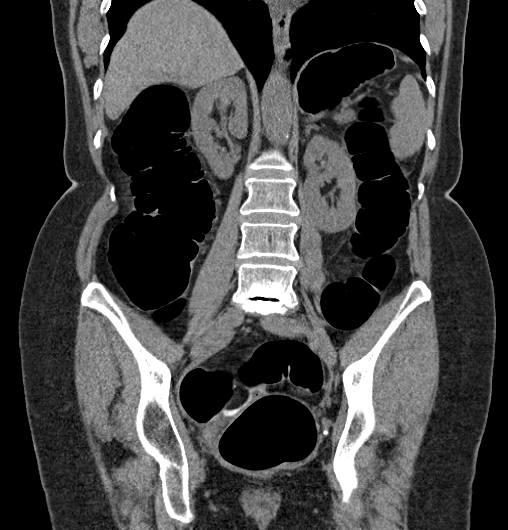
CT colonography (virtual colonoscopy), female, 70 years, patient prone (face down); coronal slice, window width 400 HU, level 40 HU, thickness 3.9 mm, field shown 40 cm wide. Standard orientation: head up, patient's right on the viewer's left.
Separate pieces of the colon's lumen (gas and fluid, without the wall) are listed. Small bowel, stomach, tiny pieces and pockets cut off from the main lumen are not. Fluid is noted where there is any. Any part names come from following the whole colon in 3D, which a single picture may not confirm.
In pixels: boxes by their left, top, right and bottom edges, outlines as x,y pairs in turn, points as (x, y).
Colon lumen: 11 pieces.
1. Right colic (hepatic) flexure running into the ascending colon, on the patient's right: outline (160,86,184,98,187,123,167,133,181,135,176,139,184,144,170,151,188,148,183,158,194,154,199,167,191,172,202,174,187,181,205,181,213,217,209,228,198,232,200,240,188,237,196,252,187,262,183,290,144,308,128,293,109,253,119,225,137,235,126,223,132,213,143,219,163,214,157,206,138,209,136,198,152,192,136,194,132,187,135,175,155,167,128,173,120,158,135,147,117,151,113,136,136,99); 5.3 cm wide.
2. Ascending colon, on the patient's right: (l=159, t=304, r=180, b=317); 0.7 cm wide.
3. Sigmoid colon, on the patient's right: (l=181, t=369, r=227, b=421); 3.0 cm wide.
4. Rectum, near the midline: (l=220, t=397, r=315, b=468); 5.0 cm wide.
5. Sigmoid colon, near the midline: (l=253, t=342, r=321, b=389); 2.3 cm wide.
6. Junction of the sigmoid and descending colon, on the patient's left: (l=322, t=279, r=377, b=327); 2.5 cm wide.
7. Descending colon, on the patient's left: (l=346, t=123, r=385, b=152); 2.1 cm wide.
8. Descending colon, on the patient's left: (l=353, t=150, r=396, b=179); 2.0 cm wide.
9. Descending colon, on the patient's left: (l=354, t=175, r=408, b=254); 3.1 cm wide.
10. Descending colon near the left colic (splenic) flexure, on the patient's left: (l=363, t=111, r=377, b=119); 0.7 cm wide.
11. Junction of the sigmoid and descending colon, on the patient's left: (l=365, t=257, r=391, b=285); 1.8 cm wide.